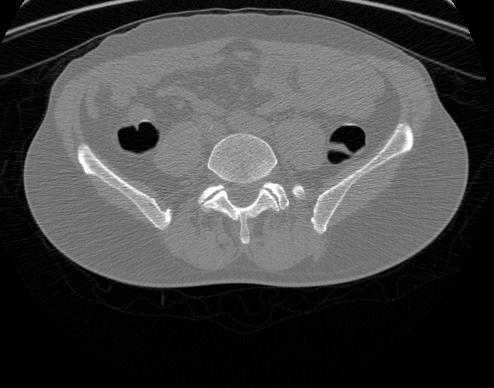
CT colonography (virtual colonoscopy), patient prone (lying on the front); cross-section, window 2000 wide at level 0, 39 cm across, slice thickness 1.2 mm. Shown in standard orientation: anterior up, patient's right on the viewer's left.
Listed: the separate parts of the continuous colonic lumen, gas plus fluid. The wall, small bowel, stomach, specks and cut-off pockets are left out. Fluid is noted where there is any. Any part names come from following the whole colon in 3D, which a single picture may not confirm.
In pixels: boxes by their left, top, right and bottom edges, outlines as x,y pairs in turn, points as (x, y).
Level: about 2 cm below the iliac crests. Colon lumen: 3 pieces.
1. Colonic loop, on the patient's right: (l=118, t=123, r=157, b=152); 1.6 cm wide.
2. Colonic loop, on the patient's left: (l=328, t=152, r=347, b=162); 0.9 cm wide.
3. Colonic loop, on the patient's left: outline (343,126,358,127,363,132,364,143,359,148,353,151,350,150,342,141,330,140,332,134,337,129); 1.7 cm wide.
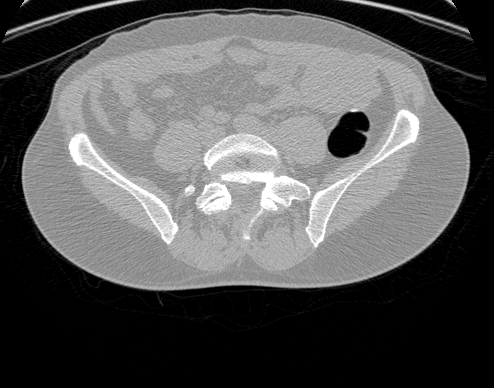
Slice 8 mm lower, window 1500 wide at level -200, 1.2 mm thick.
Colon lumen: one piece.
1. Colonic loop, on the patient's left: (l=328, t=112, r=368, b=156); 2.3 cm wide.
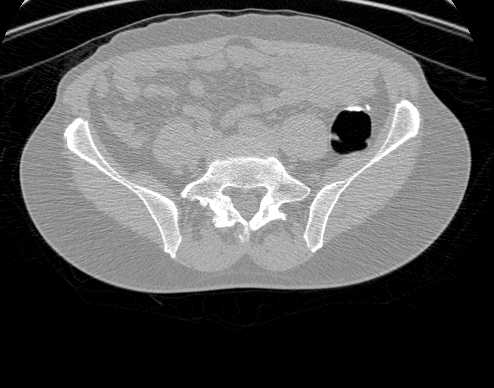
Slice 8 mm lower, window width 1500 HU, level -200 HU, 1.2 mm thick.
The open lumen of the colon shows in one place.
1. Colonic loop, on the patient's left: (l=332, t=111, r=370, b=153); 2.5 cm wide; gas-filled; some tagged residue lies along the wall.